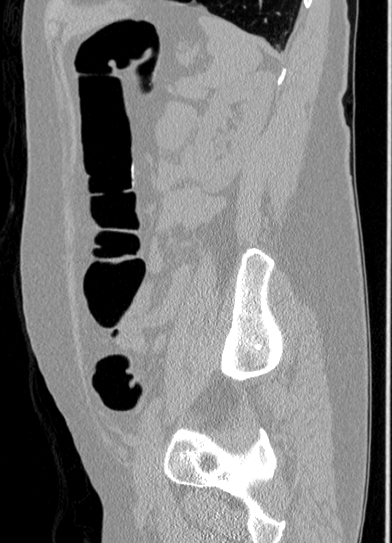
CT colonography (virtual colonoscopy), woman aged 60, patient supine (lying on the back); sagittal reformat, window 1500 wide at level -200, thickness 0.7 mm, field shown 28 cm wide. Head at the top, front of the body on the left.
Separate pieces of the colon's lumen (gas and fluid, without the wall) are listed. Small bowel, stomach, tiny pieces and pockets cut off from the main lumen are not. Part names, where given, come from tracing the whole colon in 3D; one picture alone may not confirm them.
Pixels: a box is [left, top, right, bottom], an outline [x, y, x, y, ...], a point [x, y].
The plane lies 7 cm left of the midline. 5 separate pieces of colon lumen.
Left colic (splenic) flexure running into the transverse colon at outline [124, 20, 143, 20, 152, 25, 158, 41, 156, 53, 151, 46, 147, 47, 139, 57, 129, 58, 123, 67, 118, 67, 113, 58, 106, 63, 111, 68, 105, 75, 119, 80, 129, 127, 130, 187, 121, 191, 134, 194, 137, 228, 102, 227, 93, 218, 91, 198, 105, 194, 91, 193, 89, 188, 91, 175, 84, 162, 79, 93, 79, 77, 92, 74, 77, 71, 75, 65, 82, 43, 102, 28]: 3.4 cm wide, gas, with bright residue at its wall. Transverse colon at [84, 258, 144, 327]: 3.4 cm wide, filled with gas. Transverse colon at [93, 231, 139, 256]: 1.8 cm wide, no fluid. Sigmoid colon at [93, 355, 140, 410]: 2.4 cm wide, filled with gas. Descending colon running into the left colic (splenic) flexure at [138, 55, 156, 89]: 0.8 cm wide, gas-filled, no fluid.